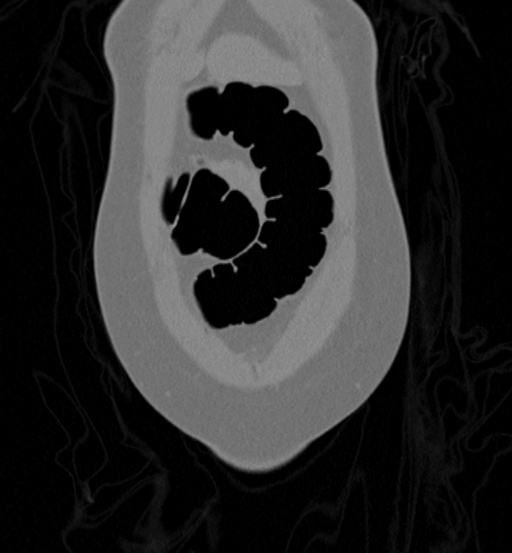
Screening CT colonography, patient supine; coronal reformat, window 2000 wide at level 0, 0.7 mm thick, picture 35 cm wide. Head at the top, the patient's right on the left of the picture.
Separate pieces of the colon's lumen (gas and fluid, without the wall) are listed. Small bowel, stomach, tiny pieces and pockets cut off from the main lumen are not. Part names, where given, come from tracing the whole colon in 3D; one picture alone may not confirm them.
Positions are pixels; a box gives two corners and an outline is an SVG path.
The open lumen of the colon shows in 2 places.
Cecum, near the midline, at x1=163 y1=169 x2=258 y2=258: 3.8 cm wide, gas-filled, no fluid. Transverse colon near the hepatic flexure, across the midline, at outline M230 83L274 87L287 99L283 114L296 111L315 127L321 145L315 154L330 172L327 184L317 188L330 195L331 221L320 228L322 255L307 266L311 273L295 292L273 296L269 314L252 323L216 327L202 311L195 282L207 269L214 278L216 265L229 263L235 274L234 259L256 242L266 248L258 239L262 226L277 219L266 215V204L283 196L264 193L261 174L267 167L253 162L254 142L244 147L232 129L222 134L217 128L209 138L193 129L189 96L208 87L221 95Z: 4.1 cm wide, filled with gas.